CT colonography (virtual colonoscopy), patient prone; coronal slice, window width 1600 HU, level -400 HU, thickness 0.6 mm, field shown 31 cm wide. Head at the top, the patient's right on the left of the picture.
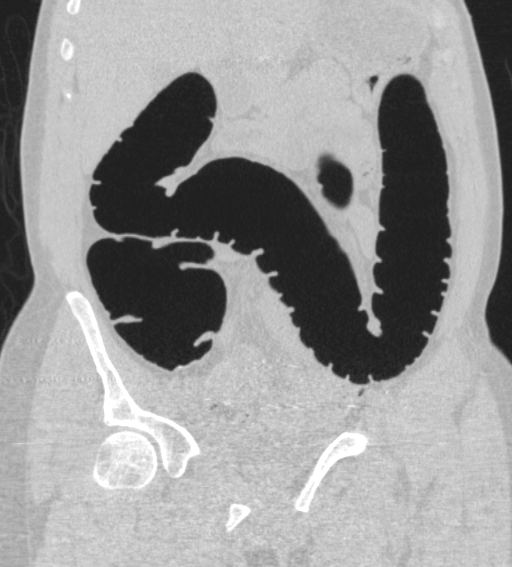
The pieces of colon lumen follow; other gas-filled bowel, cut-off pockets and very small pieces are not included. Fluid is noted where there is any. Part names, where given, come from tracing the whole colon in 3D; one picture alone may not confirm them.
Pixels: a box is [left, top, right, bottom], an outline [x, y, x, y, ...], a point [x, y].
Colon lumen: 3 pieces.
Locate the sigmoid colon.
On the patient's left, [319, 160, 351, 204], 1.7 cm wide.
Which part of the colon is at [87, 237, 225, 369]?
Cecum, 4.3 cm wide.
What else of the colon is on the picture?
Transverse colon, across the midline, outline [188, 73, 212, 89, 210, 130, 189, 162, 153, 184, 171, 197, 205, 165, 232, 157, 281, 173, 346, 257, 360, 298, 356, 310, 365, 312, 365, 329, 375, 338, 383, 330, 373, 295, 384, 291, 374, 268, 383, 260, 377, 240, 386, 230, 380, 201, 387, 149, 380, 139, 379, 109, 396, 77, 419, 83, 444, 155, 450, 254, 442, 259, 448, 276, 440, 279, 446, 286, 439, 292, 439, 309, 429, 311, 435, 316, 432, 329, 420, 332, 426, 342, 397, 374, 374, 379, 369, 373, 366, 382, 354, 382, 348, 373, 335, 373, 332, 362, 319, 361, 293, 321, 295, 307, 272, 286, 270, 279, 279, 272, 259, 266, 262, 247, 236, 250, 236, 240, 219, 240, 218, 230, 210, 239, 179, 236, 177, 227, 168, 235, 115, 232, 95, 218, 90, 192, 102, 183, 94, 173, 103, 157, 159, 93], 4.8 cm wide.